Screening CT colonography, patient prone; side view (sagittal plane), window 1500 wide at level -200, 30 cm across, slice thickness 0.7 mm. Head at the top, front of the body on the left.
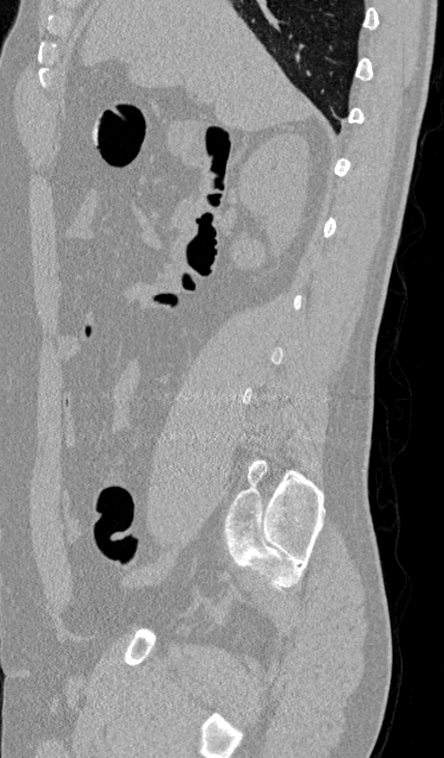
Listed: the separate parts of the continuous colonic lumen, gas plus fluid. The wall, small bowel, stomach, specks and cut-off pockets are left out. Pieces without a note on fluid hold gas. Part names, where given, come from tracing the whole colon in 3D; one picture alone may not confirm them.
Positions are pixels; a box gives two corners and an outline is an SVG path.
The plane lies 5 cm right of the midline. Colon lumen: 2 pieces.
1. Transverse colon: x1=93 y1=105 x2=144 y2=166; 2.9 cm wide; 5% of it is fluid, tagged (250 HU), up to 5 mm deep, fluid at x1=93 y1=119 x2=100 y2=144.
2. Sigmoid colon: x1=94 y1=487 x2=136 y2=562; 2.2 cm wide.